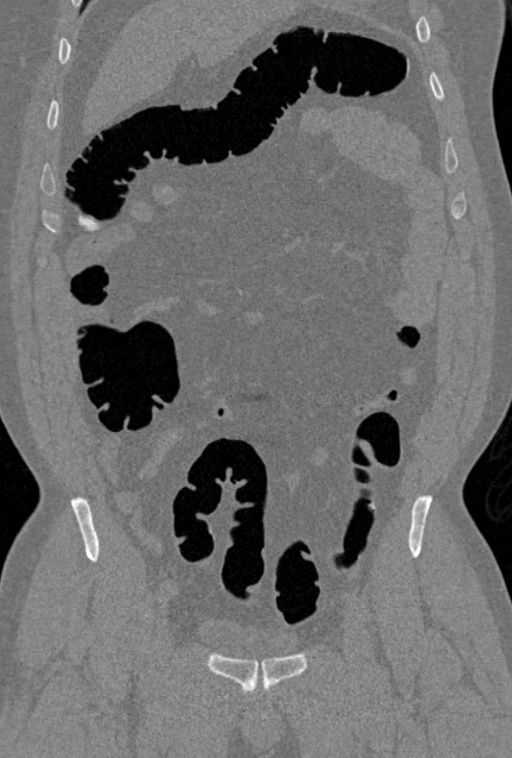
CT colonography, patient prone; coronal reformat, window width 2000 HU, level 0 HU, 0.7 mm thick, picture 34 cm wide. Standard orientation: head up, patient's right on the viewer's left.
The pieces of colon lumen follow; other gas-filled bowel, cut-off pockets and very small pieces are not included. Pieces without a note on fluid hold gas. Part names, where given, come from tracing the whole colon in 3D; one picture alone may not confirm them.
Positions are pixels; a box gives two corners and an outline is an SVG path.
The open lumen of the colon shows in 7 places.
1. Transverse colon, across the midline: outline M299 27L322 33V43L332 33L389 46L404 58L403 78L379 93L344 95L341 81L334 92L318 86L313 64L305 92L280 106L269 135L246 153L229 149L222 160L203 157L186 164L178 155L165 156L166 148L159 157L146 149L145 166H129L130 180L112 181L127 188L117 195L123 200L114 216L96 218L71 199L76 189L67 173L74 172L78 158L89 161L83 154L92 150L96 136L103 141L102 131L153 107L215 111L231 90L242 93L234 86L242 71H256L254 59L268 49L277 54L276 38Z; 3.6 cm wide; gas-filled; some tagged residue lies along the wall.
2. Cecum, on the patient's right: x1=79 y1=321 x2=178 y2=431; 4.5 cm wide.
3. Sigmoid colon, near the midline: outline M220 439L244 441L259 457L265 471L261 507L263 546L259 552L262 573L256 582L245 587L243 598L226 587L222 572L227 552L234 545L231 532L241 524L235 513L255 505L253 501L241 502L236 496L237 490L248 482L246 477L234 479V483L233 469L228 465L224 480L214 478L220 487L216 506L209 513H194L197 520L205 522L212 539L208 555L190 561L180 548L187 535L177 536L175 531L174 501L183 488L197 489L188 480L189 471L206 447Z; 2.5 cm wide.
4. Sigmoid colon, on the patient's left: x1=276 y1=543 x2=318 y2=623; 2.5 cm wide.
5. Sigmoid colon, on the patient's left: outline M361 499L369 501L365 504L372 515L371 524L365 537V544L362 549L358 551L353 562L348 565L337 563L336 559L339 562V557L344 554V539L354 515L356 503Z; 1.4 cm wide.
6. Sigmoid colon, on the patient's left: x1=353 y1=447 x2=368 y2=464; 0.7 cm wide.
7. Junction of the sigmoid and descending colon, on the patient's left: x1=357 y1=412 x2=399 y2=465; 2.2 cm wide.